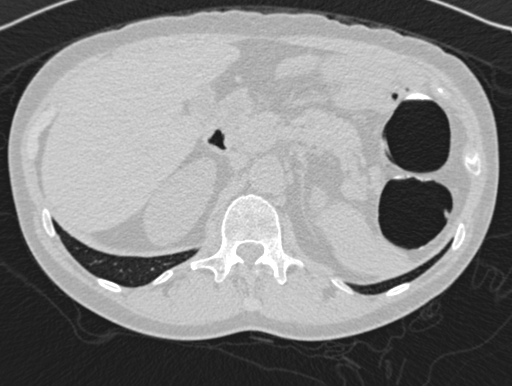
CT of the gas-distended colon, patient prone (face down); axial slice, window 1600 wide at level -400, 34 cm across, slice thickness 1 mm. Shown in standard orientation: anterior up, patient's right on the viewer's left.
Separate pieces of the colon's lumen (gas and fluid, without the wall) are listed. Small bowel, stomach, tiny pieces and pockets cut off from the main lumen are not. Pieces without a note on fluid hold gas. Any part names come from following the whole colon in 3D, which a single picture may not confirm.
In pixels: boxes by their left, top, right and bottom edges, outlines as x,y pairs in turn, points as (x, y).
Level: about 13 cm above the top of the iliac crests. The open lumen of the colon shows in 2 places.
Descending colon, on the patient's left, at (l=379, t=178, r=451, b=248): 4.2 cm wide. Transverse colon near the splenic flexure, on the patient's left, at (l=384, t=94, r=449, b=171): 4.1 cm wide, about 5% fluid, tagged bright, near 740 HU, up to 5 mm deep, fluid at (l=405, t=94, r=430, b=101).